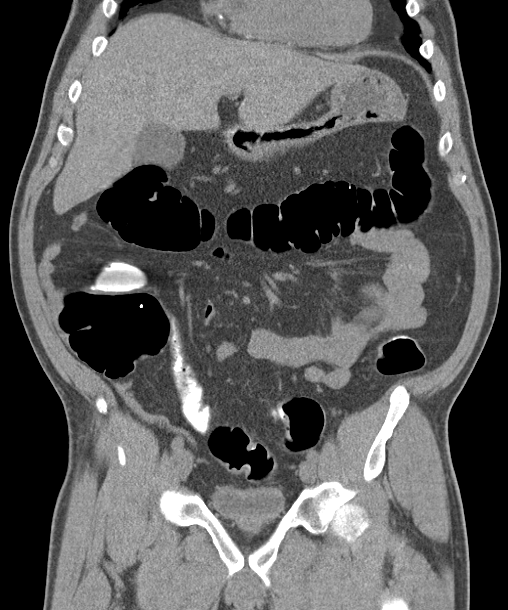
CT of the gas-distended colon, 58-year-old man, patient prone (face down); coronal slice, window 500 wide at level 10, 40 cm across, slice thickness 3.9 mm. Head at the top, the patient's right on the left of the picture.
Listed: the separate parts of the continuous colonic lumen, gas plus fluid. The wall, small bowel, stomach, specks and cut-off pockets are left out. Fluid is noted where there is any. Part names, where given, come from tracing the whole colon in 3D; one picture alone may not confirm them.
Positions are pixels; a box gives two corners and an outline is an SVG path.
11 separate pieces of colon lumen.
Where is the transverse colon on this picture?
On the patient's right, outline M143 166L157 168L165 177L152 179L161 184L145 198L148 202H156L160 192L171 187L179 192L180 206L185 199L196 208L194 247L173 250L128 241L120 233L129 225L127 219L116 228L110 219L102 217L98 204L103 193L113 190Z, 3.8 cm wide; on the patient's right, x1=202 y1=212 x2=212 y2=237, 0.7 cm wide; near the midline, x1=228 y1=211 x2=249 y2=237, 1.6 cm wide; on the patient's left, outline M329 181L334 190L338 182L347 183L348 190L353 186L358 207V191L369 193L368 211L372 216L374 209L379 211L375 193L385 192L391 219L385 223L374 220L364 227L357 215L348 233L342 232V222L337 220V233L331 231L326 242L315 227L313 233L319 245L308 251L295 246L289 238L284 248L263 247L255 240L254 211L258 207L275 206L280 224L284 221L283 202L314 184Z, 3.4 cm wide; splenic flexure running into the transverse colon, on the patient's left, x1=390 y1=150 x2=428 y2=219, 2.4 cm wide.
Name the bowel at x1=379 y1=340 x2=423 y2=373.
Sigmoid-descending junction, 2.3 cm wide.
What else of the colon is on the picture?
Cecum, on the patient's right, x1=60 y1=294 x2=167 y2=377, 4.7 cm wide.
Cecum, on the patient's right, x1=91 y1=263 x2=145 y2=291, 2.3 cm wide, filled with fluid, contrast-tagged, about 400 HU.
Sigmoid colon near the rectum, near the midline, outline M235 429L240 430L247 438L248 441L244 446L246 453L255 450L258 445L263 448L265 461L267 463L271 462L269 469L259 475L250 477L253 471L249 461H245L238 468L231 466L228 461L213 452L210 441L215 432L227 430L230 435Z, 2.1 cm wide.
Sigmoid colon, on the patient's left, x1=284 y1=399 x2=322 y2=447, 2.5 cm wide.
Splenic flexure, on the patient's left, outline M403 128H409L420 137V148L422 156L421 160L416 159L394 145L392 141L394 135Z, 1.7 cm wide.